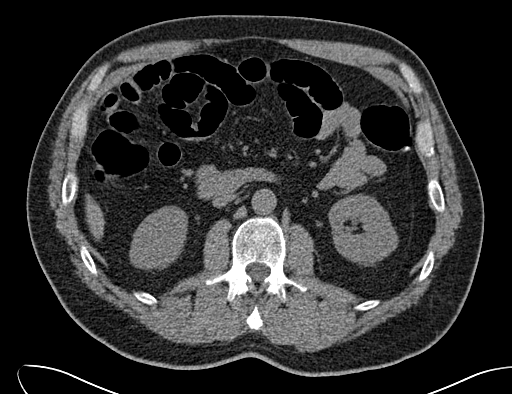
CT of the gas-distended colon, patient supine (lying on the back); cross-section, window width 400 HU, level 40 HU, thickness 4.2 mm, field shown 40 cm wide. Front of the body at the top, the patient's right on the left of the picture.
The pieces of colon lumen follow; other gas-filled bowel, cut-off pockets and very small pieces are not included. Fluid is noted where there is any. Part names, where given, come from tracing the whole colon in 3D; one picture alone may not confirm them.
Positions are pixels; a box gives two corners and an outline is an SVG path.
Level: about 8 cm above the top of the iliac crests. 2 separate pieces of colon lumen.
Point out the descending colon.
On the patient's left, x1=362 y1=107 x2=407 y2=148, 2.8 cm wide.
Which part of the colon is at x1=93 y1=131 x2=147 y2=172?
Ascending colon, 2.3 cm wide.